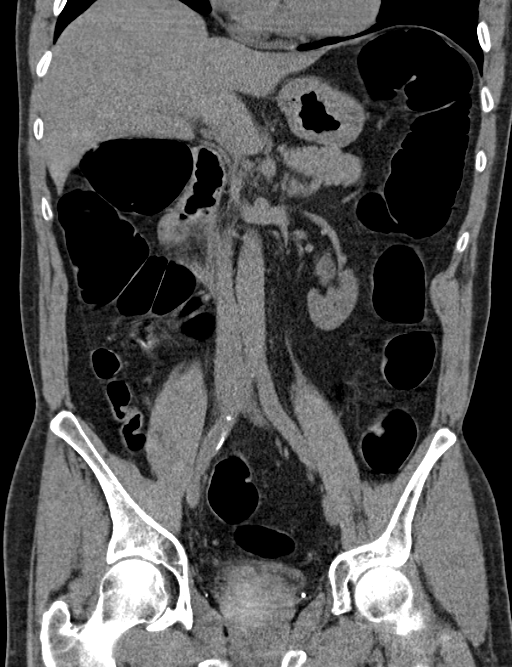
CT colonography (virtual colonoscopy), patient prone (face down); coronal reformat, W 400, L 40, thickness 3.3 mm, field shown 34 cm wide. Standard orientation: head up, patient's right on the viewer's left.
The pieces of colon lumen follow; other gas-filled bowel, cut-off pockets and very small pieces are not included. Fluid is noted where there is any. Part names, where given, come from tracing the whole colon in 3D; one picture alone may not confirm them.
In pixels: boxes by their left, top, right and bottom edges, outlines as x,y pairs in turn, points as (x, y).
Colon lumen: 12 pieces.
1. Ascending colon, on the patient's right: outline (69,194,76,194,81,215,100,214,92,206,89,194,102,200,114,211,117,226,126,222,132,228,131,240,138,237,146,247,145,257,105,302,89,302,84,295,87,289,80,285,84,273,70,252,67,231,60,218,60,202); 3.8 cm wide.
2. Transverse colon running into the right colic (hepatic) flexure, on the patient's right: (l=84, t=141, r=191, b=213); 4.3 cm wide.
3. Cecum-ascending junction, on the patient's right: outline (152,258,156,260,163,259,165,263,148,308,136,311,121,309,119,305,121,296,144,268,147,261); 1.8 cm wide.
4. Cecum near the ascending colon, on the patient's right: outline (170,264,175,267,182,267,189,273,192,277,192,288,187,297,171,309,159,311,155,308,155,304); 1.9 cm wide.
5. Cecum, on the patient's right: (l=190, t=318, r=208, b=331); 0.8 cm wide.
6. Rectosigmoid region, near the midline: (l=209, t=460, r=256, b=520); 2.5 cm wide.
7. Sigmoid colon, near the midline: (l=240, t=528, r=289, b=554); 1.5 cm wide.
8. Left colic (splenic) flexure, on the patient's left: (l=360, t=29, r=470, b=108); 3.2 cm wide.
9. Transverse colon, on the patient's left: outline (464,98,468,101,464,115,467,127,463,134,466,142,460,178,451,204,446,205,448,214,443,223,425,235,404,229,375,229,365,223,360,205,365,198,374,196,383,204,391,223,402,226,386,195,393,160,405,150,403,143,415,133,413,128,418,120,446,111); 4.3 cm wide.
10. Sigmoid-descending junction, on the patient's left: outline (400,414,407,417,413,425,414,438,410,449,396,468,391,470,374,468,365,455,364,443,369,437,375,440,384,439,389,433,388,420); 2.1 cm wide.
11. Descending colon, on the patient's left: (l=374, t=248, r=422, b=321); 3.1 cm wide.
12. Descending colon, on the patient's left: (l=386, t=333, r=432, b=388); 2.6 cm wide.